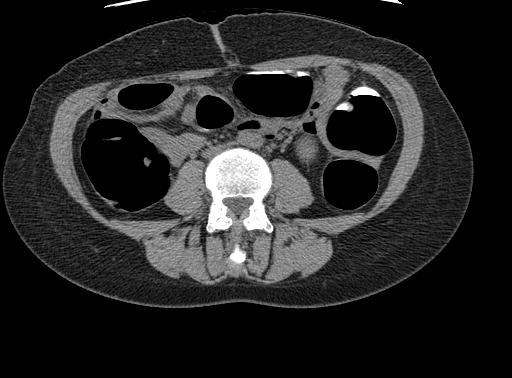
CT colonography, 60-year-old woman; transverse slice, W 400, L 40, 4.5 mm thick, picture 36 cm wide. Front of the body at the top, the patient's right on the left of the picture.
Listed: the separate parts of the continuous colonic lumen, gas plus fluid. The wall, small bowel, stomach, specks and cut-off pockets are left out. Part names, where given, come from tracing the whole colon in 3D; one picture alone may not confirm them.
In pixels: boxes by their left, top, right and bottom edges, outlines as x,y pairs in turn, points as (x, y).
Position: prone (face down), as the fluid layers on the front side.
Height: about 3 cm above the top of the iliac crests. 6 separate pieces of colon lumen.
Ascending colon, on the patient's right, at outline (105,121,132,126,152,146,152,153,143,153,141,157,146,172,159,157,165,158,168,167,160,184,166,182,166,187,153,201,128,209,125,207,127,195,108,197,96,187,84,163,84,143,112,144,129,136,89,135,92,126): 3.7 cm wide, filled with gas. Sigmoid colon, on the patient's right, at outline (156,76,163,79,166,84,172,88,168,94,157,103,140,108,130,107,121,102,119,96,123,90,133,86,143,86,144,82): 1.7 cm wide, 15% of it is fluid, untagged (-10 HU), up to 7 mm deep, fluid at (l=144, t=76, r=166, b=85). Sigmoid colon, near the midline, at (l=197, t=96, r=231, b=127): 2.0 cm wide, filled with gas. Transverse colon, near the midline, at (l=234, t=70, r=309, b=115): 3.1 cm wide, about 5% fluid, contrast-tagged, about 270 HU, up to 4 mm deep, fluid at (l=247, t=70, r=266, b=75) and (l=296, t=73, r=307, b=78). Descending colon, on the patient's left, at (l=324, t=161, r=376, b=208): 3.2 cm wide, gas only. Transverse colon, on the patient's left, at (l=328, t=88, r=394, b=150): 2.9 cm wide, fluid fills about 10%, contrast-tagged, about 720 HU, up to 8 mm deep, fluid at (l=352, t=88, r=378, b=98) and (l=337, t=106, r=346, b=111).
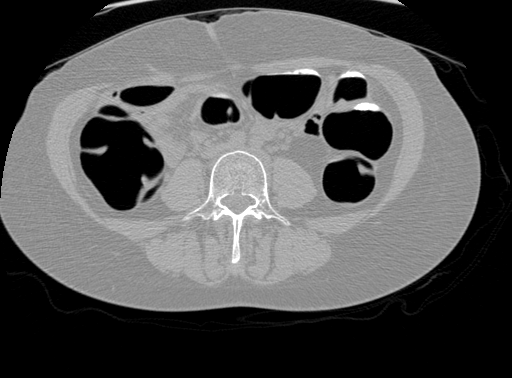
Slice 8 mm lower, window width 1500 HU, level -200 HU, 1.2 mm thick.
The open lumen of the colon shows in 8 places.
Ascending colon, on the patient's right, at (l=81, t=118, r=162, b=209): 3.3 cm wide, filled with gas. Ascending colon, on the patient's right, at (l=100, t=106, r=126, b=116): 0.6 cm wide, gas-filled, no fluid. Sigmoid colon, on the patient's right, at (l=121, t=74, r=172, b=105): 1.9 cm wide, fluid fills about 35%, not tagged, about 30 HU, up to 10 mm deep, fluid at (l=132, t=74, r=172, b=87). Sigmoid colon, near the midline, at (l=202, t=92, r=238, b=123): 2.0 cm wide, fluid fills about 15%, up to 6 mm deep, fluid at (l=210, t=92, r=230, b=99). Transverse colon, on the patient's left, at (l=243, t=69, r=320, b=118): 3.2 cm wide, 5% of it is fluid, tagged (590 HU), up to 6 mm deep, fluid at (l=289, t=69, r=318, b=76). Transverse colon, on the patient's left, at (l=323, t=103, r=391, b=159): 3.2 cm wide, fluid fills about 5%, tagged (1200 HU), up to 6 mm deep, fluid at (l=354, t=103, r=379, b=111). Descending colon, on the patient's left, at (l=323, t=159, r=374, b=201): 2.7 cm wide, filled with gas. Transverse colon, on the patient's left, at (l=334, t=72, r=365, b=101): 1.9 cm wide, fluid fills about 20%, contrast-tagged, about 780 HU, up to 6 mm deep, fluid at (l=340, t=72, r=364, b=79).
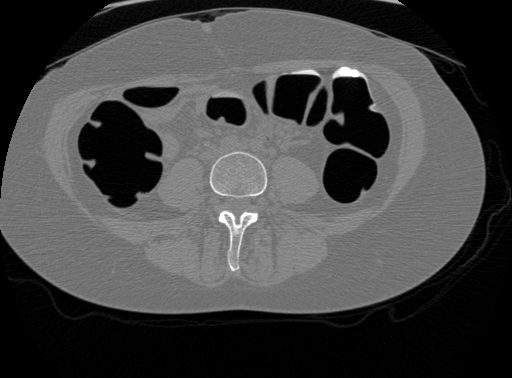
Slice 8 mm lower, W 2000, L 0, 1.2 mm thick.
The open lumen of the colon shows in 8 places.
Ascending colon, on the patient's right, at (l=79, t=101, r=161, b=206): 3.7 cm wide, gas-filled, no fluid. Sigmoid colon, on the patient's right, at (l=123, t=79, r=177, b=106): 1.9 cm wide, 25% of it is fluid, untagged (50 HU), up to 6 mm deep, fluid at (l=136, t=79, r=175, b=87). Sigmoid colon, near the midline, at (l=207, t=91, r=245, b=124): 1.8 cm wide, fluid fills about 20%, contrast-tagged, about 200 HU, up to 6 mm deep, fluid at (l=212, t=91, r=240, b=99). Transverse colon, near the midline, at (l=253, t=82, r=266, b=112): 0.8 cm wide, no fluid. Transverse colon, on the patient's left, at (l=273, t=70, r=319, b=123): 2.3 cm wide, 10% of it is fluid, tagged bright, near 730 HU, up to 6 mm deep, fluid at (l=292, t=70, r=318, b=77). Transverse colon, on the patient's left, at outline (322,89,324,89,326,93,325,110,322,118,314,124,307,124,311,108): 1.0 cm wide, gas-filled, no fluid. Descending colon, on the patient's left, at (l=323, t=149, r=376, b=202): 3.0 cm wide, no fluid. Transverse colon, on the patient's left, at outline (342,67,354,69,365,77,371,100,367,109,380,114,386,124,388,141,383,153,377,157,348,141,331,142,324,134,324,127,329,121,334,120,340,126,345,123,343,111,332,111,334,74): 2.7 cm wide, about 10% fluid, tagged (1770 HU), up to 10 mm deep, fluid at (l=334, t=67, r=365, b=80).